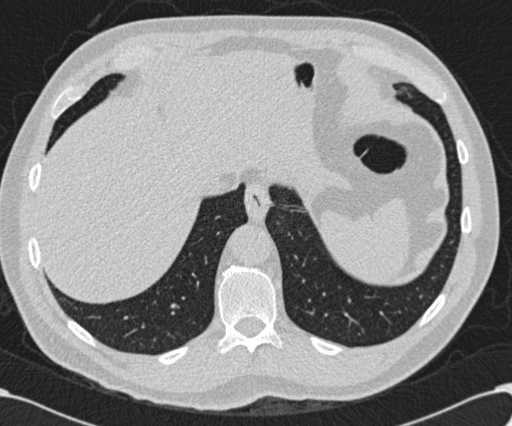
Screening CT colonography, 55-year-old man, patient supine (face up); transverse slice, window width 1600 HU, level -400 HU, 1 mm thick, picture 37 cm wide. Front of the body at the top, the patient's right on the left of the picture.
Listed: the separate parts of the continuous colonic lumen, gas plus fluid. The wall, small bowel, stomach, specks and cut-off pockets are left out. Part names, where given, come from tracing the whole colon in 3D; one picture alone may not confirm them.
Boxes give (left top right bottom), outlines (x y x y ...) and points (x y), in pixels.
The slice lies about 17 cm above the top of the iliac crests. One piece of colon lumen.
1. Splenic flexure, on the patient's left: (354 136 405 172); 2.4 cm wide; filled with gas.